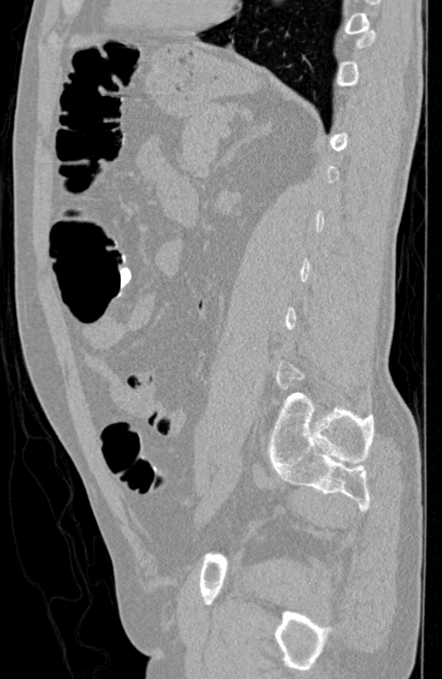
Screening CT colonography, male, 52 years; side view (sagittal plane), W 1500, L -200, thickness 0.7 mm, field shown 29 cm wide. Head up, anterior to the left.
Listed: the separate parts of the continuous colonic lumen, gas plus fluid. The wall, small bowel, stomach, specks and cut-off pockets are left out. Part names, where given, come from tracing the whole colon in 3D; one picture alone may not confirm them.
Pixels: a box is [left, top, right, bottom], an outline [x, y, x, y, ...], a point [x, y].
Position: supine (lying on the back), as the fluid layers on the back side.
The plane lies 3 cm left of the midline. The open lumen of the colon shows in 3 places.
Transverse colon at [50, 221, 130, 322]: 4.1 cm wide, about 5% fluid, tagged bright, near 1090 HU, up to 9 mm deep, fluid at [117, 256, 130, 295]. Transverse colon at outline [109, 42, 138, 52, 127, 84, 112, 72, 110, 78, 117, 90, 102, 84, 96, 88, 101, 96, 119, 99, 119, 117, 103, 117, 102, 122, 118, 124, 109, 130, 119, 130, 120, 146, 111, 160, 99, 158, 98, 171, 90, 174, 92, 179, 87, 188, 74, 192, 67, 188, 68, 178, 59, 169, 89, 166, 90, 160, 61, 160, 57, 154, 57, 132, 73, 130, 60, 122, 61, 115, 69, 113, 62, 110, 60, 99, 64, 84, 72, 82, 68, 76, 75, 72, 73, 56, 80, 50, 94, 48, 106, 60, 109, 58, 104, 46]: 2.7 cm wide, gas only. Sigmoid colon at outline [116, 423, 126, 423, 127, 430, 138, 437, 139, 447, 133, 462, 139, 459, 147, 461, 153, 472, 152, 481, 145, 492, 140, 492, 139, 487, 131, 488, 126, 480, 121, 479, 126, 470, 114, 472, 104, 456, 102, 433, 109, 425]: 2.4 cm wide, gas only.